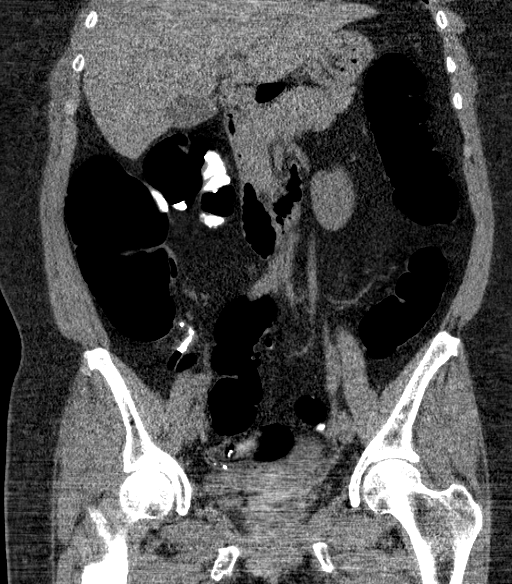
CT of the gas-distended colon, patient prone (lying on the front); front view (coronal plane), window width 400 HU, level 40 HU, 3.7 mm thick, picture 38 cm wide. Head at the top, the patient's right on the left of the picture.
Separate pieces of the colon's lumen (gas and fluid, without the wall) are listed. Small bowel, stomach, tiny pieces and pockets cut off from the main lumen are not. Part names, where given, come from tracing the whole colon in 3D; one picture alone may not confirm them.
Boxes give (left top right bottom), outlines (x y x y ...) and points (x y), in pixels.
The open lumen of the colon shows in 8 places.
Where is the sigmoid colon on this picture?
Near the midline, outline (237 303 244 311 260 303 270 307 266 311 268 320 251 344 248 356 251 362 258 363 254 369 260 395 250 404 254 415 242 429 225 433 215 425 209 399 220 380 238 381 241 377 235 372 221 372 215 361 215 354 223 345 217 333 221 316), 2.9 cm wide, filled with gas; near the midline, outline (278 431 278 434 283 437 285 444 283 451 281 451 276 458 290 459 297 462 256 463 248 462 241 456 240 447 255 437 257 433 278 434), 2.2 cm wide, part gas, part fluid; on the patient's left, outline (308 400 309 402 318 404 321 407 322 412 320 413 321 415 319 420 318 417 316 418 316 420 315 418 314 420 310 420 309 417 306 418 299 410 300 403 302 402 302 404 305 405 306 404 304 401), 1.1 cm wide, no fluid.
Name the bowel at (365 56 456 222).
Splenic flexure running into the transverse colon, 3.7 cm wide, no fluid.
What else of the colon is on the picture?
Cecum near the ascending colon, on the patient's right, outline (97 158 116 163 142 187 146 202 165 228 160 242 129 245 113 254 120 258 163 255 167 270 165 287 173 314 170 326 156 338 141 339 120 329 90 287 80 264 77 251 84 246 75 241 70 229 67 199 75 175), 5.8 cm wide, gas only.
Transverse colon, on the patient's right, (145 141 202 202), 3.0 cm wide, gas, with bright residue at its wall.
Transverse colon, on the patient's right, (203 153 232 215), 1.8 cm wide, 55% of it is fluid, tagged bright, near 1040 HU, fluid at (203 153 229 194).
Descending colon near the sigmoid colon, on the patient's left, outline (425 250 437 252 446 271 433 310 416 331 396 343 389 352 372 353 361 337 363 319 389 297 394 297 400 305 409 303 397 292 398 284 404 275 413 275 409 267 411 261), 3.1 cm wide, gas only.